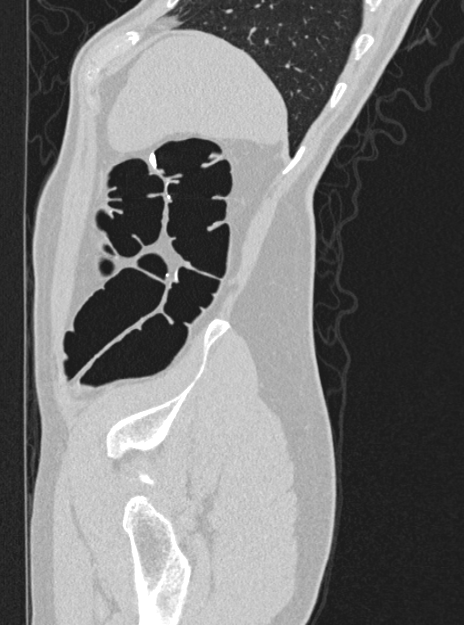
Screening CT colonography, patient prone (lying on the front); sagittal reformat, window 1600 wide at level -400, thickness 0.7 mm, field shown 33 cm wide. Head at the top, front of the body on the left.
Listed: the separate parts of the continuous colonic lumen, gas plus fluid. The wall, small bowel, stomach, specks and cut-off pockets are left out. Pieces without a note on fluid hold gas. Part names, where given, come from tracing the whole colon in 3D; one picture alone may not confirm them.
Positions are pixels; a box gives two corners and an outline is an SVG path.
The plane lies 11 cm left of the midline. The open lumen of the colon shows in 6 places.
1. Sigmoid colon: outline M128 268L164 285L158 304L112 338L69 378L64 363L69 358L64 350L66 332L75 331V318L89 298Z; 3.3 cm wide.
2. Descending colon near the sigmoid colon: outline M180 268L219 281L210 294L211 301L206 306L199 305L200 312L190 322H182L186 337L169 363L150 375L116 378L98 385L81 383L101 355L132 330L140 331L152 316L162 314L171 326L174 323L164 306L172 283L180 281Z; 3.2 cm wide.
3. Transverse colon: x1=97 y1=159 x2=163 y2=256; 2.7 cm wide.
4. Transverse colon: x1=100 y1=260 x2=112 y2=273; 0.8 cm wide.
5. Sigmoid colon: outline M148 254H154L159 256L165 264L166 272L163 278L156 275L155 273L140 267L138 264V260L141 257Z; 1.3 cm wide.
6. Descending colon: outline M193 138L213 142L220 149L212 150L207 156L210 160L200 167L220 161L229 165L228 193L210 197L225 203L223 219L205 228L210 232L225 223L228 227L221 277L194 267L176 251L172 244L176 237L167 231L168 205L173 202L168 186L179 183L176 179L183 174L164 175L162 167H153L150 162V155L165 143Z; 3.0 cm wide; under 5% fluid, tagged bright, near 1760 HU, up to 5 mm deep, fluid at x1=150 y1=154 x2=156 y2=167.